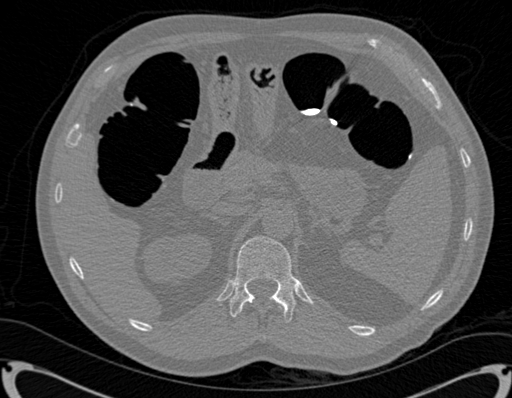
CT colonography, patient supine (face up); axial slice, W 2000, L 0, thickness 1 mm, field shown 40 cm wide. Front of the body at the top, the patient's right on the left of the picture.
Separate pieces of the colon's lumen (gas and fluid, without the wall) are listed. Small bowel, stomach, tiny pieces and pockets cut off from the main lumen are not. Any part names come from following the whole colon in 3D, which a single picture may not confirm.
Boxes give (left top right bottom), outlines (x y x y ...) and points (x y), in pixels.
Height: about 14 cm above the top of the iliac crests. Colon lumen: 3 pieces.
1. Hepatic flexure running into the ascending colon, on the patient's right: outline (170 52 182 56 181 60 192 66 197 77 195 117 181 120 188 123 175 122 189 129 187 140 169 172 155 174 160 180 157 189 139 205 128 205 109 195 100 182 98 148 104 136 100 130 115 113 127 116 123 109 127 106 148 109 137 95 126 100 126 85 147 59); 5.2 cm wide; no fluid.
2. Transverse colon near the left colic (splenic) flexure, on the patient's left: (283 53 344 115); 3.5 cm wide; about 5% fluid, tagged (2680 HU), up to 6 mm deep, fluid at (301 108 319 115).
3. Descending colon running into the left colic (splenic) flexure, on the patient's left: outline (344 82 361 86 375 97 374 108 378 109 384 101 390 102 405 116 411 134 411 150 402 164 386 167 364 157 349 138 354 124 342 128 337 122 330 122 328 109); 4.2 cm wide; under 5% fluid, tagged (1990 HU), up to 5 mm deep, fluid at (330 118 337 124).